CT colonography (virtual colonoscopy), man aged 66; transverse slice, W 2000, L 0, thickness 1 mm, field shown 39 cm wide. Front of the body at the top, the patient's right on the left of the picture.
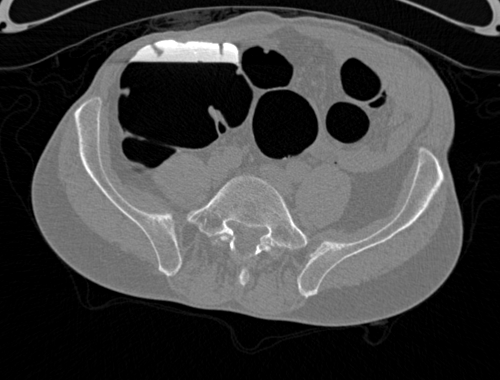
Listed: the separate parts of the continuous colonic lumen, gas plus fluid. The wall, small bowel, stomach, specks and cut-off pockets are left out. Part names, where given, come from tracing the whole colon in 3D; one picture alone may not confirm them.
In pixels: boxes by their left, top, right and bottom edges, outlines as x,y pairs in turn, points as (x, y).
Position: prone, as the fluid layers on the front side.
Height: about 4 cm below the iliac crests. The open lumen of the colon shows in 2 places.
1. Colon, on the patient's right: (l=119, t=40, r=251, b=167); 6.6 cm wide; about 20% fluid, contrast-tagged, about 820 HU, up to 21 mm deep, fluid at (l=131, t=40, r=238, b=66).
2. Colon, near the midline: (l=253, t=90, r=317, b=158); 4.9 cm wide; gas-filled, no fluid.
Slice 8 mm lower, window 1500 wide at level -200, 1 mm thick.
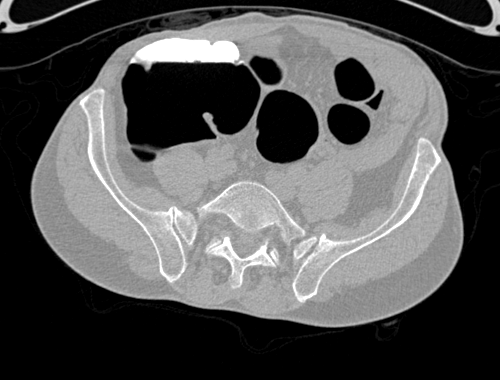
The open lumen of the colon shows in 3 places.
1. Colon, on the patient's right: (l=122, t=38, r=259, b=147); 6.8 cm wide; 20% of it is fluid, tagged bright, near 810 HU, up to 23 mm deep, fluid at (l=131, t=38, r=242, b=66).
2. Colon, on the patient's right: (l=133, t=149, r=154, b=160); 0.6 cm wide; gas only.
3. Colon, near the midline: (l=257, t=90, r=317, b=162); 4.5 cm wide; no fluid.
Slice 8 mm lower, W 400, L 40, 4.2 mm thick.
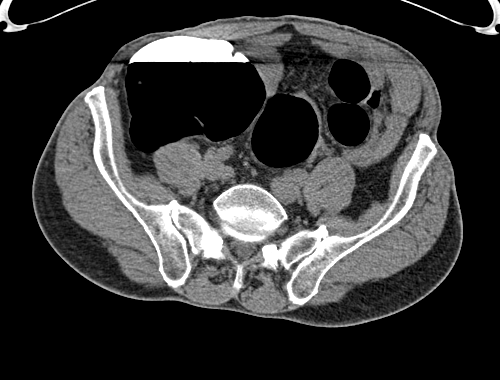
The open lumen of the colon shows in 2 places.
1. Colon, on the patient's right: (l=127, t=37, r=263, b=150); 6.2 cm wide; about 20% fluid, tagged (830 HU), up to 21 mm deep, fluid at (l=131, t=37, r=248, b=63).
2. Colon, near the midline: (l=253, t=99, r=316, b=165); 4.5 cm wide; gas-filled, no fluid.